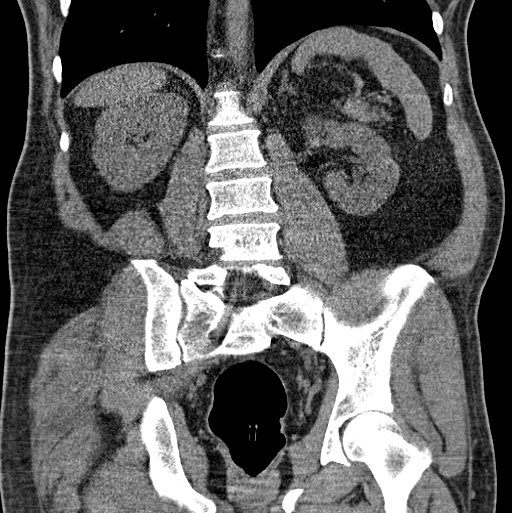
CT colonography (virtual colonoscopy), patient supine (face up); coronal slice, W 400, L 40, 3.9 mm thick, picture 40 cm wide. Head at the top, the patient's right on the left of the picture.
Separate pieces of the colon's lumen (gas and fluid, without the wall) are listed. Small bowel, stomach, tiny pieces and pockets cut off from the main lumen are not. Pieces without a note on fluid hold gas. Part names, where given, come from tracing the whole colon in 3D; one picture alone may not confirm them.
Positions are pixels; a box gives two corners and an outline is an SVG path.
Colon lumen: one piece.
1. Rectum, near the midline: x1=209 y1=364 x2=285 y2=474 (less an island that is not lumen, at outline M252 414L256 416L259 428L255 451L253 454H250L247 445V426L244 422H248Z); 3.9 cm wide.